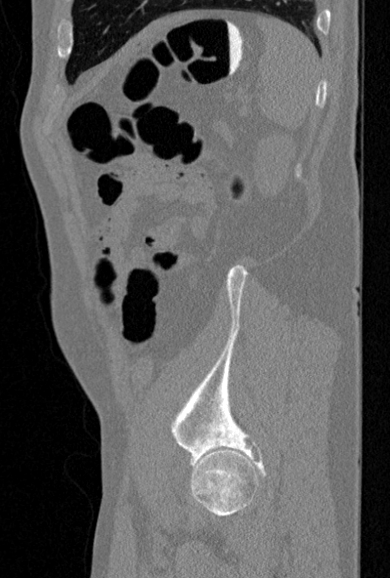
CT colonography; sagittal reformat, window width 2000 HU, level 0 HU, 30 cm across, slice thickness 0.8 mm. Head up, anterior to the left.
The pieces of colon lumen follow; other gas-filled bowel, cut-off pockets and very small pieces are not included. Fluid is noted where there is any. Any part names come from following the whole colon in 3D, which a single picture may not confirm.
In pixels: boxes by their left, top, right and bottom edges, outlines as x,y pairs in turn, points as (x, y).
Position: supine (lying on the back), as the fluid layers on the posterior side.
The plane lies 11 cm left of the midline. 8 separate pieces of colon lumen.
1. Transverse colon: outline (89,102,104,110,109,121,111,138,116,140,121,136,130,142,133,148,131,153,120,154,105,162,99,162,89,157,92,149,83,147,84,149,80,151,74,147,68,121,76,109); 3.2 cm wide.
2. Sigmoid colon: outline (103,259,109,262,115,277,107,286,111,295,110,296,112,298,110,301,107,302,104,300,106,298,103,295,103,289,97,284,95,280,98,265); 1.4 cm wide.
3. Transverse colon: (l=120, t=120, r=132, b=134); 0.6 cm wide.
4. Junction of the sigmoid and descending colon: (l=123, t=270, r=157, b=341); 2.5 cm wide.
5. Transverse colon near the left colic (splenic) flexure: (l=124, t=59, r=158, b=100); 2.1 cm wide.
6. Descending colon: outline (146,104,150,105,150,110,157,107,166,108,176,113,177,124,186,123,190,126,191,142,200,141,199,152,194,159,184,162,184,156,177,152,170,158,162,158,155,153,154,144,141,137,137,126,139,118,133,115,138,108); 2.8 cm wide.
7. Left colic (splenic) flexure: (l=153, t=43, r=172, b=65); 1.1 cm wide.
8. Descending colon running into the left colic (splenic) flexure: outline (209,19,214,22,230,22,238,30,242,39,241,57,231,74,202,83,194,77,188,66,196,60,215,61,217,56,203,55,204,47,189,35,191,55,182,60,170,46,167,35,174,29); 2.8 cm wide; about 20% fluid, tagged (810 HU), up to 15 mm deep, fluid at (l=224, t=22, r=242, b=74).